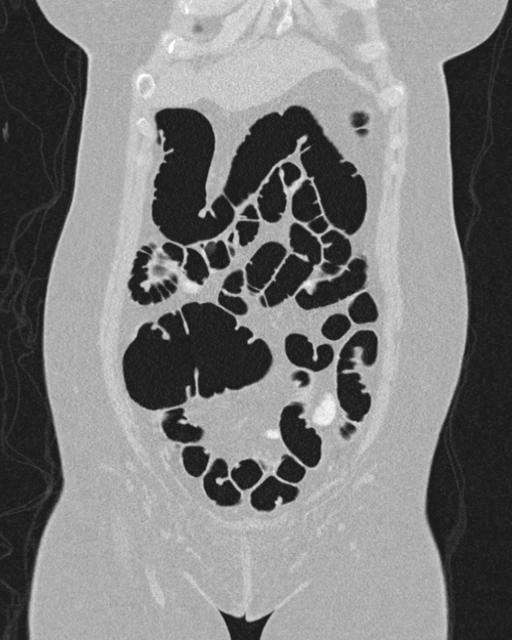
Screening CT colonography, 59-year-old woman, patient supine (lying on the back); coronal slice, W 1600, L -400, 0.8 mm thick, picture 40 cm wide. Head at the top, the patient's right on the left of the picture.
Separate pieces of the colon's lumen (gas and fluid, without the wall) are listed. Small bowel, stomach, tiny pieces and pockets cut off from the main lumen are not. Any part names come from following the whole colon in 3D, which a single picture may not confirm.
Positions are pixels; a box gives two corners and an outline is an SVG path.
Colon lumen: 7 pieces.
1. Cecum near the ascending colon, on the patient's right: x1=123 y1=302 x2=271 y2=409; 5.0 cm wide; no fluid.
2. Transverse colon running into the right colic (hepatic) flexure, on the patient's right: outline M165 109L195 111L207 120L213 133V151L204 183L205 202L197 216L202 219L209 212L215 218L212 205L221 196L233 210L231 221L217 235L185 245L164 235L152 214L153 201L157 199L154 181L161 164L167 162L165 156L174 151L173 147L164 150L166 137L156 121L157 113Z; 3.8 cm wide; gas-filled, no fluid.
3. Transverse colon, on the patient's left: outline M291 106L308 111L340 155L338 162L350 163L355 168L350 175H359L363 180L365 210L359 226L351 233L330 221L315 177L308 176L302 163L301 155L312 145L301 150L308 138L306 133L295 140L291 153L271 166L254 192L236 205L225 194L232 163L239 146L251 134L250 128L270 114L281 117Z; 3.5 cm wide; gas-filled, no fluid.
4. Sigmoid colon, on the patient's left: outline M295 404L301 408V412L297 417L303 419L304 427L306 429L312 428L320 439L319 459L313 466L305 464L292 453L282 436L281 415L286 407L294 406Z; 2.3 cm wide; no fluid.
5. Sigmoid colon, on the patient's left: x1=295 y1=372 x2=308 y2=385; 0.7 cm wide; gas-filled, no fluid.
6. Sigmoid colon, on the patient's left: outline M359 331H371L376 337L374 360L366 364L363 359L365 349L361 345H355L351 349L352 356L348 358L353 362L352 368H345L340 372L341 374H357L359 378L357 382L364 386L360 392L367 393L369 396V407L357 421L349 418V414L341 406L338 397L337 368L342 349Z; 1.9 cm wide; no fluid.
7. Transverse colon near the left colic (splenic) flexure, on the patient's left: x1=354 y1=114 x2=365 y2=126; 0.7 cm wide; gas only.